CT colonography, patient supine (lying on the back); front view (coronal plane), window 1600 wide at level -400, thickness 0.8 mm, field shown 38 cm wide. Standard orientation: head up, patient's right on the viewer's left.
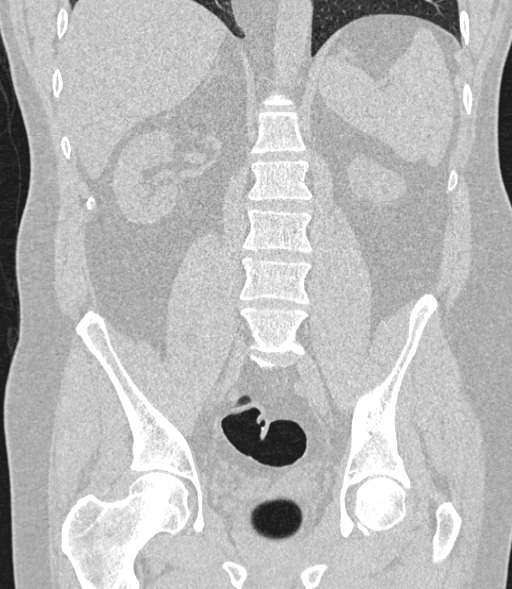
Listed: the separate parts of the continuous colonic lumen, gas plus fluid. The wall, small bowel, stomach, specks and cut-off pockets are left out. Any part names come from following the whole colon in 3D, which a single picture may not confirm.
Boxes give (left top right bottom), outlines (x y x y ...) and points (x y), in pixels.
The open lumen of the colon shows in 2 places.
1. Sigmoid colon near the rectum, near the midline: outline (251 408 259 411 255 422 258 425 262 421 264 423 260 426 260 441 267 435 272 422 282 420 296 423 305 437 302 454 292 463 276 466 264 464 237 449 224 433 222 421); 3.0 cm wide; gas-filled, no fluid.
2. Rectum, near the midline: (253 501 300 537); 2.6 cm wide; filled with gas.